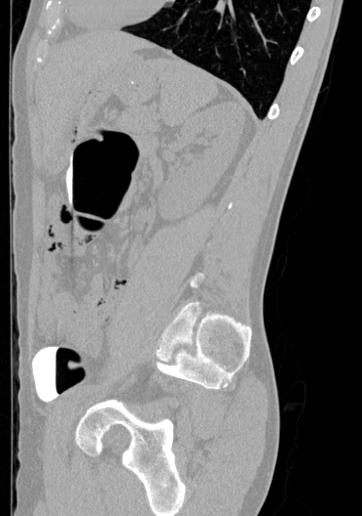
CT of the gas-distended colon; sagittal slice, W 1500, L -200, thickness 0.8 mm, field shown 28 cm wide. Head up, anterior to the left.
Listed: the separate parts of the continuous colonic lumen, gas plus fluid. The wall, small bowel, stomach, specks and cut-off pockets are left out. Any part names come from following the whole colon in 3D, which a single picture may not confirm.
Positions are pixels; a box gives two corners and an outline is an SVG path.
The fluid lies against the front wall of the bowel, so the patient is prone (lying on the front).
The plane lies 5 cm left of the midline. 3 separate pieces of colon lumen.
1. Sigmoid colon: x1=33 y1=347 x2=84 y2=394; 2.7 cm wide; about 55% fluid, contrast-tagged, about 1040 HU, up to 21 mm deep, fluid at x1=33 y1=347 x2=59 y2=394.
2. Transverse colon: x1=66 y1=131 x2=138 y2=218; 4.9 cm wide; about 5% fluid, tagged (920 HU), up to 6 mm deep, fluid at x1=66 y1=165 x2=73 y2=206.
3. Transverse colon: x1=79 y1=217 x2=102 y2=229; 0.8 cm wide; filled with gas.